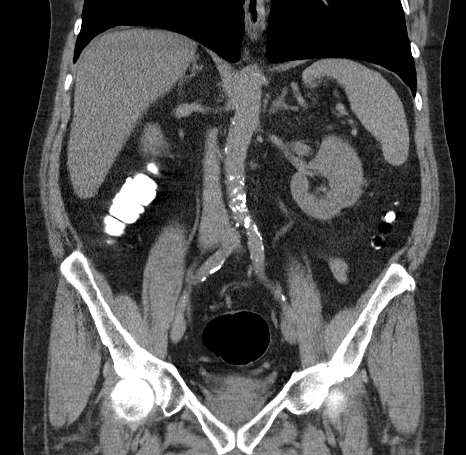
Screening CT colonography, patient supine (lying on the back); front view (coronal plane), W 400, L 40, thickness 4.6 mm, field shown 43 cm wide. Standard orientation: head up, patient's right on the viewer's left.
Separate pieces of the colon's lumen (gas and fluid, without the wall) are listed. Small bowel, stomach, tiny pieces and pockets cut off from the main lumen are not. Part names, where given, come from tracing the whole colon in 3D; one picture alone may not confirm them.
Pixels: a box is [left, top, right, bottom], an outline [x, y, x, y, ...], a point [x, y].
Colon lumen: 3 pieces.
Ascending colon near the hepatic flexure, on the patient's right, at outline [140, 174, 147, 177, 155, 185, 152, 199, 141, 206, 142, 210, 137, 214, 135, 220, 121, 222, 122, 227, 119, 233, 109, 233, 105, 220, 113, 216, 110, 209, 114, 205, 116, 196, 121, 192, 129, 178, 134, 179]: 2.6 cm wide, filled with fluid, tagged bright, near 1140 HU. Upper rectum or lowest sigmoid colon, near the midline, at outline [224, 316, 225, 317, 221, 326, 217, 344, 216, 346, 212, 347, 207, 341, 207, 330, 212, 323]: 1.2 cm wide, filled with gas. Upper rectum or lowest sigmoid colon, near the midline, at [222, 313, 267, 362]: 3.8 cm wide, no fluid.